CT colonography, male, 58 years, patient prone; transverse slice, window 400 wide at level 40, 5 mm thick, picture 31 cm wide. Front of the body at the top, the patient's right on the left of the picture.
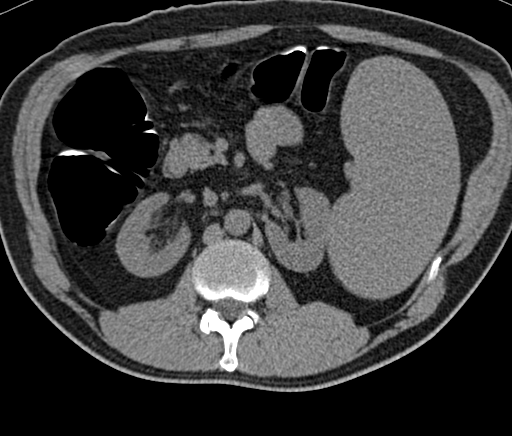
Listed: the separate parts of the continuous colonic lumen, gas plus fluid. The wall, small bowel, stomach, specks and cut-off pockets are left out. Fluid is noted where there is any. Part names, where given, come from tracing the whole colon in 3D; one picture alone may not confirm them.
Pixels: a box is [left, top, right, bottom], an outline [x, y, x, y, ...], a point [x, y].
Level: about 9 cm above the top of the iliac crests. 5 separate pieces of colon lumen.
1. Colon, on the patient's right: outline [67, 151, 80, 152, 83, 157, 94, 159, 135, 189, 131, 200, 119, 196, 116, 214, 88, 233, 98, 237, 93, 242, 80, 243, 78, 240, 88, 240, 83, 236, 74, 240, 66, 233, 57, 205, 58, 183, 49, 182, 51, 172, 65, 176, 73, 172, 73, 166, 55, 165]; 3.7 cm wide; under 5% fluid, contrast-tagged, about 530 HU, up to 4 mm deep, fluid at [62, 151, 82, 157].
2. Colon, on the patient's right: [55, 85, 156, 166]; 3.5 cm wide.
3. Colon, on the patient's right: [84, 70, 121, 78]; 0.6 cm wide.
4. Colon, on the patient's left: outline [297, 47, 303, 47, 304, 50, 297, 73, 288, 92, 279, 99, 273, 98, 264, 91, 254, 92, 253, 90, 259, 84, 255, 77, 258, 67, 273, 58, 285, 58, 284, 53]; 2.2 cm wide; 5% of it is fluid, contrast-tagged, about 360 HU, fluid at [284, 47, 304, 56].
5. Colon, on the patient's left: outline [320, 46, 330, 47, 334, 49, 334, 53, 342, 53, 343, 57, 341, 63, 328, 78, 322, 105, 317, 109, 311, 109, 303, 101, 303, 91, 306, 77, 318, 51, 317, 48]; 1.5 cm wide; about 5% fluid, tagged (230 HU), up to 3 mm deep, fluid at [317, 46, 332, 50].